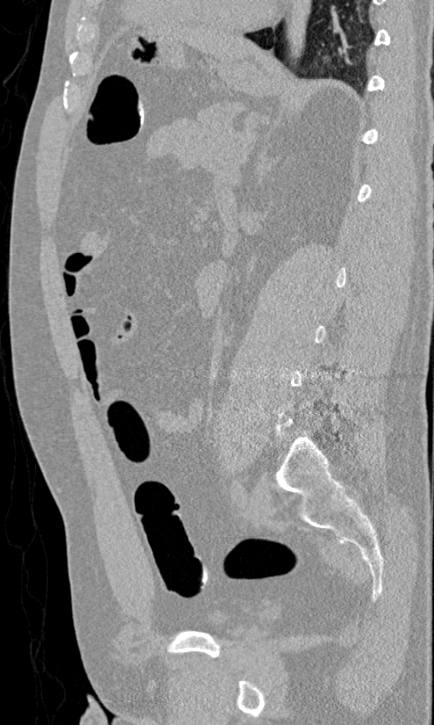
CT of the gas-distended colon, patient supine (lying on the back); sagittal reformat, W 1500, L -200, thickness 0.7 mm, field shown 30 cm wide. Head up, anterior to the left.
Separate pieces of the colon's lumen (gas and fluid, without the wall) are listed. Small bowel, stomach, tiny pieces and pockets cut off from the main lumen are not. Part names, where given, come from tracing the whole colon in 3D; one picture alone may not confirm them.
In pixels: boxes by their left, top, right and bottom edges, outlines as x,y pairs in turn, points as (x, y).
The plane lies 4 cm left of the midline. 4 separate pieces of colon lumen.
Transverse colon at (l=87, t=75, r=139, b=143): 3.0 cm wide, gas, with bright residue at its wall. Sigmoid colon at (l=108, t=401, r=148, b=461): 2.1 cm wide, no fluid. Sigmoid colon at outline (147,481,163,485,173,496,173,504,178,507,170,514,178,517,192,548,192,556,205,567,204,587,193,595,185,596,169,589,156,562,142,522,144,515,136,511,135,505,135,494): 2.6 cm wide, a little fluid, contrast-tagged, about 320 HU, up to 6 mm deep, fluid at (l=199, t=567, r=207, b=589). Sigmoid colon near the rectum at (l=224, t=539, r=295, b=578): 2.7 cm wide, filled with gas.